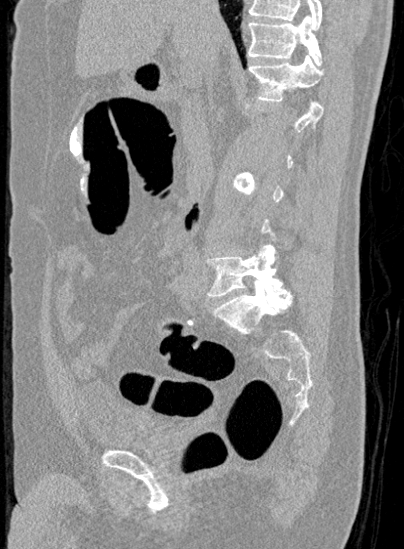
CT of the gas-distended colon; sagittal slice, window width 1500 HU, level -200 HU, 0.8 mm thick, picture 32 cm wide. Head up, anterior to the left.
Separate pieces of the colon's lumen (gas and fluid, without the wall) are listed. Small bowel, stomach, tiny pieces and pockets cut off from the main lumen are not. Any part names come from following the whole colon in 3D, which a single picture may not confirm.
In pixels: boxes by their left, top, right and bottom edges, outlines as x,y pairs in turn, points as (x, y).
Patient prone (lying on the front): fluid settles along the front wall.
The plane lies 3 cm right of the midline. 6 separate pieces of colon lumen.
Transverse colon at outline (122,97,148,103,165,117,171,129,167,135,174,135,175,139,170,158,171,182,155,195,153,188,146,190,147,182,133,163,129,146,108,106,116,148,123,152,126,161,128,204,121,223,113,233,106,234,92,222,90,199,80,187,83,164,71,153,69,138,80,118,99,102): 3.6 cm wide, fluid fills about 10%, tagged (410 HU), fluid at (l=69, t=116, r=90, b=195). Sigmoid colon at (l=120, t=374, r=153, b=405): 2.0 cm wide, filled with gas. Sigmoid colon at (l=153, t=381, r=212, b=416): 2.6 cm wide, gas-filled, no fluid. Sigmoid colon at outline (173,324,181,327,179,334,181,337,194,337,195,340,190,344,194,350,204,341,221,345,228,350,233,357,232,370,222,378,209,380,169,364,171,352,168,350,162,353,160,347,162,341,173,333,174,330,170,327): 2.8 cm wide, gas only. Rectum at (l=183, t=433, r=226, b=472): 2.6 cm wide, gas only. Rectum near the sigmoid colon at (l=226, t=381, r=281, b=459): 3.9 cm wide, gas only.